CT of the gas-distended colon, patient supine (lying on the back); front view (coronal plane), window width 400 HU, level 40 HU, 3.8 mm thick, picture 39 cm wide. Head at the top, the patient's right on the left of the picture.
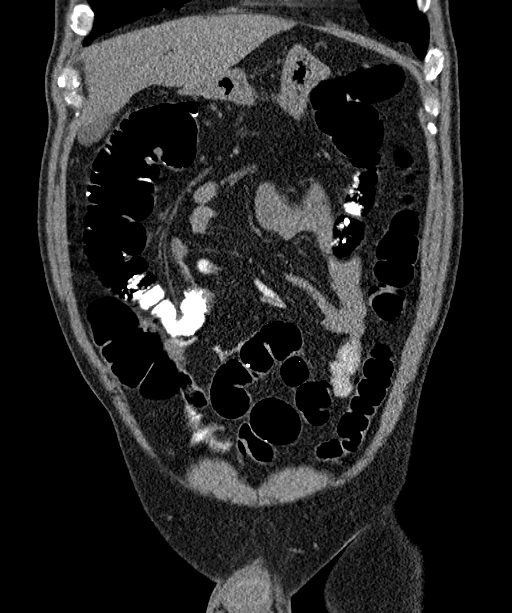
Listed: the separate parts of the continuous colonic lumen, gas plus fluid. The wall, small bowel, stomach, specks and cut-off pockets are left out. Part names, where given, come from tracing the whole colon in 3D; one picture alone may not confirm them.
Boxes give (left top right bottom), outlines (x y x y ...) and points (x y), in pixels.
16 separate pieces of colon lumen.
1. Transverse colon running into the right colic (hepatic) flexure, on the patient's right: outline (159 105 177 106 192 119 193 157 187 166 167 163 161 145 149 148 151 157 141 159 157 174 134 180 151 185 150 192 140 193 151 197 150 209 139 220 118 214 126 226 140 224 143 246 135 254 119 251 124 259 145 263 137 273 150 274 159 301 170 303 177 320 190 294 201 299 202 321 186 335 168 330 155 309 159 301 143 304 106 283 86 241 86 232 95 230 86 222 94 213 90 206 100 205 90 199 91 189 103 187 92 178 103 174 94 167 97 159 114 146 112 137 125 132 121 125 131 114); 3.2 cm wide; 15% of it is fluid, tagged (1030 HU), fluid at outline (137 273 150 274 151 284 160 290 159 301 170 303 177 320 183 317 182 305 190 294 197 295 201 299 204 306 202 321 191 334 181 335 168 330 162 316 155 309 160 304 159 301 146 305 143 304 140 297 130 296 128 290 121 290 126 288 128 278).
2. Cecum near the ascending colon, on the patient's right: outline (101 299 113 299 126 308 134 318 133 327 141 329 144 335 148 333 157 343 156 355 135 384 122 381 112 368 115 361 108 360 103 352 117 336 110 336 97 343 90 310); 3.1 cm wide; filled with gas.
3. Cecum, on the patient's right: (142 356 176 395); 2.0 cm wide; gas only.
4. Right colic (hepatic) flexure, on the patient's right: (182 102 196 113); 0.6 cm wide; gas-filled, no fluid.
5. Sigmoid colon, near the midline: (211 361 250 416); 2.1 cm wide; filled with gas.
6. Sigmoid colon, near the midline: outline (277 322 290 324 297 329 299 346 290 349 281 359 278 359 271 345 261 335 258 340 259 343 271 358 271 363 266 369 255 368 242 359 242 348 249 341 255 339 257 335 260 336 263 328); 2.1 cm wide; gas only.
7. Sigmoid colon, near the midline: (251 399 299 443); 2.9 cm wide; filled with gas.
8. Sigmoid colon, on the patient's left: (282 358 306 385); 1.7 cm wide; filled with gas.
9. Sigmoid colon, on the patient's left: (297 383 328 424); 1.9 cm wide; no fluid.
10. Left colic (splenic) flexure running into the transverse colon, on the patient's left: outline (382 67 396 71 399 76 390 94 365 101 343 91 346 104 371 106 377 117 369 125 379 125 381 129 376 150 348 155 340 149 333 135 319 126 316 114 321 109 315 107 313 93 327 81 347 79 358 72 369 76 370 71); 3.0 cm wide; gas only.
11. Sigmoid colon, on the patient's left: (320 441 340 456); 0.9 cm wide; gas-filled, no fluid.
12. Transverse colon, on the patient's left: outline (364 188 368 190 368 192 364 192 370 200 364 203 365 209 362 216 356 218 357 225 359 226 358 233 354 239 356 243 350 244 344 248 338 248 332 243 333 239 336 237 334 227 341 220 341 214 347 212 345 203 352 200 348 192 349 190 361 190); 1.7 cm wide; part gas, part fluid.
13. Sigmoid colon, on the patient's left: outline (378 348 386 350 386 359 391 366 387 377 388 384 384 387 384 393 379 402 370 404 371 412 359 411 359 414 366 420 366 424 362 428 357 428 359 437 354 441 349 435 339 433 339 424 347 413 353 414 353 400 362 395 359 390 360 383 370 380 370 377 365 374 366 362 382 360 373 353); 1.7 cm wide; no fluid.
14. Transverse colon, on the patient's left: (354 156 378 166); 0.6 cm wide; gas only.
15. Junction of the sigmoid and descending colon, on the patient's left: (374 295 399 318); 1.6 cm wide; gas only.
16. Descending colon, on the patient's left: (375 213 416 284); 2.3 cm wide; filled with gas.